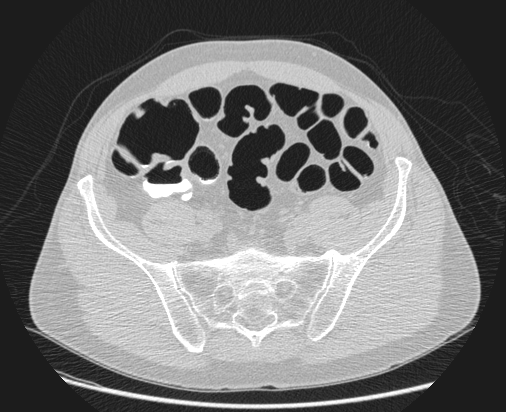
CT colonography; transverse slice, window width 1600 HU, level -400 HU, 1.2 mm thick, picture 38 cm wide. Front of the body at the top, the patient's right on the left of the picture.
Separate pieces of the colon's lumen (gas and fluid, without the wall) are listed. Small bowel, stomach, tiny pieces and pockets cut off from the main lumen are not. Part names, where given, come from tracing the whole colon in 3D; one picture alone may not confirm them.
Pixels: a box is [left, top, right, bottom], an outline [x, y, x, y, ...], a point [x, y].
The fluid lies against the back wall of the bowel, so the patient is supine (lying on the back).
Height: about 7 cm below the top of the iliac crests. The open lumen of the colon shows in 6 places.
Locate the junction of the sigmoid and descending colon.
On the patient's left, [344, 107, 366, 137], 1.6 cm wide, no fluid; on the patient's left, [364, 133, 377, 147], 0.6 cm wide, gas only.
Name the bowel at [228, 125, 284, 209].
Sigmoid colon, 2.2 cm wide, gas-filled, no fluid.
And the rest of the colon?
Upper cecum or lowest ascending colon, on the patient's right, outline [114, 151, 116, 151, 127, 164, 131, 164, 136, 169, 136, 172, 133, 174, 127, 174, 118, 169, 115, 166, 112, 159], 0.8 cm wide, gas-filled, no fluid.
Cecum, on the patient's right, [118, 99, 198, 163], 3.5 cm wide, gas-filled, no fluid.
Cecum, on the patient's right, [145, 163, 183, 198], 1.9 cm wide, 50% of it is fluid, tagged (1040 HU), up to 13 mm deep, fluid at [145, 181, 183, 198].